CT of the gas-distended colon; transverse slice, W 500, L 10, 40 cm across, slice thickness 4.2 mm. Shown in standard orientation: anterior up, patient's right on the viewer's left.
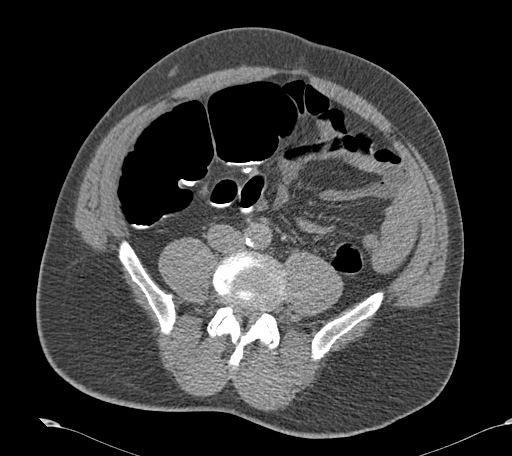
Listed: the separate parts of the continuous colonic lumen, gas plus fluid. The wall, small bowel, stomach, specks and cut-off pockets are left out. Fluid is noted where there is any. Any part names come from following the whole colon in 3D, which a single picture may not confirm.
Positions are pixels; a box gives two corners and an outline is an SVG path.
Position: supine (lying on the back), as the fluid layers on the back side.
The slice lies about 1 cm below the top of the iliac crests. 3 separate pieces of colon lumen.
| Part | Side | Place | Width | Content |
| --- | --- | --- | --- | --- |
| colonic loop | on the patient's right | outline M192 102L204 110L212 149L205 172L192 184L182 183L179 177L176 180L178 189L189 192L185 205L163 212L146 227H136L119 195L126 159L154 122Z | 5.1 cm | a little fluid, tagged (600 HU), up to 5 mm deep, fluid at x1=180 y1=178 x2=195 y2=184 and x1=133 y1=222 x2=142 y2=227 |
| colonic loop | across the midline | x1=209 y1=83 x2=295 y2=172 | 5.3 cm | fluid fills about 5%, contrast-tagged, about 290 HU, fluid at x1=226 y1=159 x2=261 y2=172 |
| colonic loop | on the patient's left | x1=334 y1=246 x2=360 y2=271 | 1.6 cm | gas |